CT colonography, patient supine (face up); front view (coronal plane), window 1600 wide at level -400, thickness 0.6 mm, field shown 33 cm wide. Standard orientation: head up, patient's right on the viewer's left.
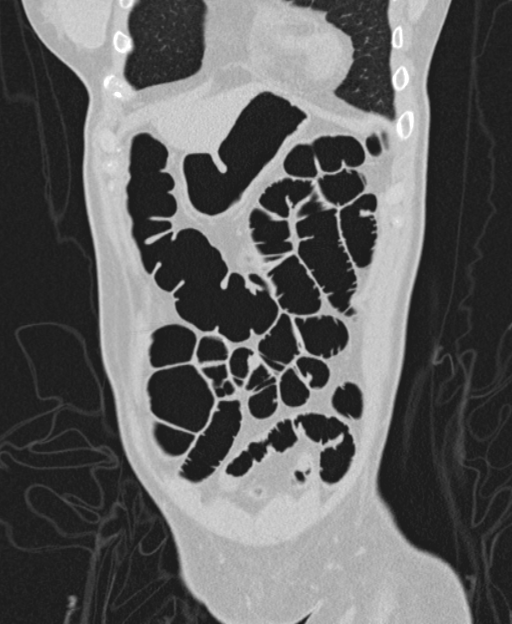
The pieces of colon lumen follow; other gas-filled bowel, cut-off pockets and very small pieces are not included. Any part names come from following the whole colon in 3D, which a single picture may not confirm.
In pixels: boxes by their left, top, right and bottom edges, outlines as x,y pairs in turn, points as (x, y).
Colon lumen: 6 pieces.
| Part | Side | Place | Width | Content |
| --- | --- | --- | --- | --- |
| colon | on the patient's right | outline (143,133,166,149,158,171,171,177,166,192,175,201,170,216,147,218,170,227,143,243,169,233,173,242,184,229,201,233,225,264,222,290,235,273,252,295,266,290,273,300,276,314,262,333,251,327,248,337,236,342,217,324,198,328,176,308,174,294,185,280,167,290,155,278,162,263,151,272,145,268,127,191,133,139) | 3.0 cm | no fluid |
| colon | on the patient's right | (l=148, t=365, r=212, b=431) | 3.5 cm | gas-filled, no fluid |
| colon | on the patient's right | (l=150, t=325, r=195, b=366) | 2.4 cm | gas-filled, no fluid |
| colon | on the patient's right | outline (158,423,172,428,173,430,189,433,193,436,192,440,189,442,188,446,183,452,181,452,180,454,171,454,164,449,155,434) | 1.5 cm | gas-filled, no fluid |
| colon | on the patient's left | (l=284, t=136, r=363, b=176) | 1.7 cm | gas only |
| colon | on the patient's left | (l=367, t=137, r=380, b=153) | 0.8 cm | filled with gas |